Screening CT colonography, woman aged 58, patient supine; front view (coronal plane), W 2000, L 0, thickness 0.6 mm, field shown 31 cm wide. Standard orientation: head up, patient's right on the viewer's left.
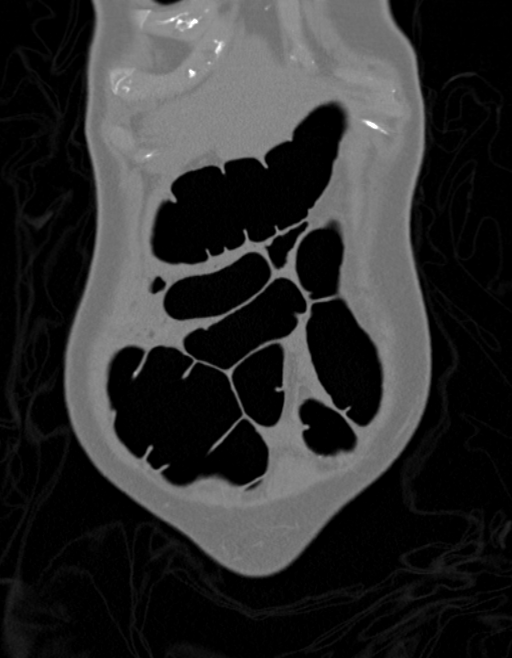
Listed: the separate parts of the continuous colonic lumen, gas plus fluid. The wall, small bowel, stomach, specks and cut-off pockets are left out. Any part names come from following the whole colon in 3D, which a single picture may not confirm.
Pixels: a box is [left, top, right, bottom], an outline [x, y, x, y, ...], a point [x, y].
5 separate pieces of colon lumen.
1. Colonic loop, on the patient's right: [108, 347, 267, 484]; 4.8 cm wide; gas only.
2. Colonic loop, across the midline: outline [329, 105, 342, 113, 343, 128, 327, 183, 304, 217, 282, 229, 275, 224, 274, 233, 261, 241, 250, 239, 244, 228, 240, 245, 233, 249, 224, 246, 218, 254, 211, 254, 206, 247, 207, 256, 199, 262, 168, 262, 155, 254, 157, 215, 166, 202, 177, 203, 172, 185, 179, 177, 205, 167, 216, 167, 224, 175, 225, 164, 240, 159, 255, 159, 267, 169, 268, 152, 291, 142, 294, 131, 314, 110]; 4.4 cm wide; filled with gas.
3. Colonic loop, on the patient's left: [297, 226, 342, 298]; 2.6 cm wide; gas only.
4. Colonic loop, on the patient's left: [300, 399, 354, 453]; 2.4 cm wide; gas only.
5. Colonic loop, on the patient's left: [307, 299, 380, 425]; 3.8 cm wide; gas-filled, no fluid.